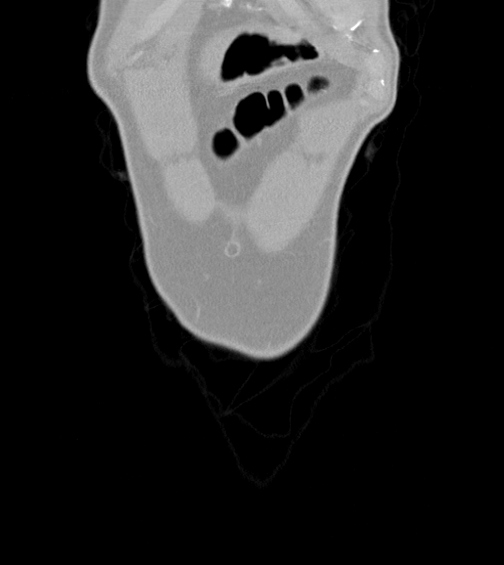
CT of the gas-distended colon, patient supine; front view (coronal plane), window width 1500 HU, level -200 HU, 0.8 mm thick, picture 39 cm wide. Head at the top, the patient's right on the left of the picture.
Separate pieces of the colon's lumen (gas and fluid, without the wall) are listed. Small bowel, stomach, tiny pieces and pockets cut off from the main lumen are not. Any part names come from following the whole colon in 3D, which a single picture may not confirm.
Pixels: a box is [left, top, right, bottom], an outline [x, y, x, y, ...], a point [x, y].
Colon lumen: 3 pieces.
1. Transverse colon, near the midline: [214, 130, 236, 155]; 1.7 cm wide; filled with gas.
2. Transverse colon, near the midline: [234, 91, 283, 136]; 2.5 cm wide; filled with gas.
3. Transverse colon, on the patient's left: [286, 85, 301, 102]; 1.1 cm wide; gas only.